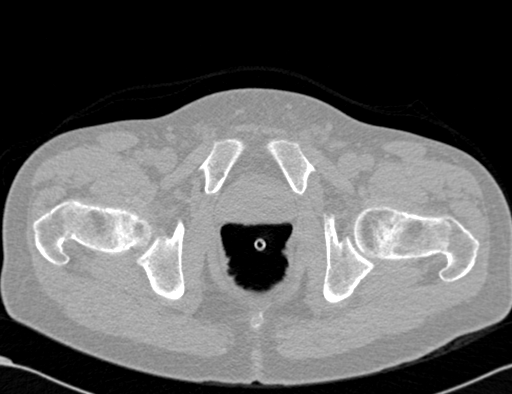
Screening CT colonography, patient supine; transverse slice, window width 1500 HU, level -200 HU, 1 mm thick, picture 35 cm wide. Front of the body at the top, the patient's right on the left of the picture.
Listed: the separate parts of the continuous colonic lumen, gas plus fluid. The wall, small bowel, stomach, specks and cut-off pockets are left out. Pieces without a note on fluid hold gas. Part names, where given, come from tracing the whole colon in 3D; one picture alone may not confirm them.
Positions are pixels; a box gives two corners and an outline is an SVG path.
Height: about 18 cm below the top of the iliac crests. One piece of colon lumen.
1. Rectum, near the midline: x1=221 y1=224 x2=291 y2=289; 3.5 cm wide.